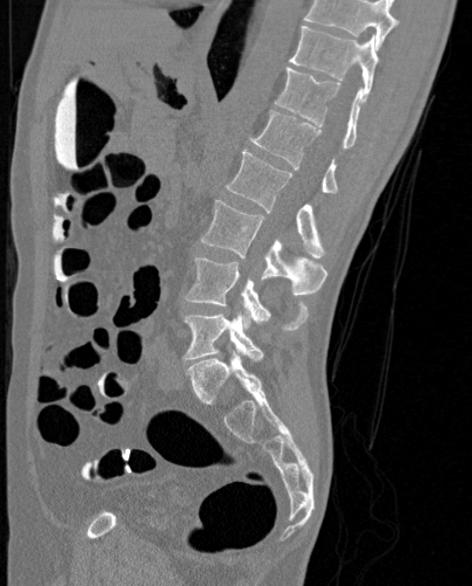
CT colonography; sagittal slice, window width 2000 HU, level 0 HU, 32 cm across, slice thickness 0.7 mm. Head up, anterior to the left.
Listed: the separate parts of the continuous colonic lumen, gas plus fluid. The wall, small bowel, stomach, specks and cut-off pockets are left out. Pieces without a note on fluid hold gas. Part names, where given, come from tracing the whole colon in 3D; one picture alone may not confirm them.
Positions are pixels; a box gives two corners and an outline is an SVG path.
The fluid lies against the anterior wall of the bowel, so the patient is prone.
The plane lies 1 cm left of the midline. 6 separate pieces of colon lumen.
Sigmoid colon at x1=38 y1=405 x2=78 y2=445: 2.3 cm wide. Transverse colon at x1=54 y1=78 x2=114 y2=169: 3.8 cm wide, fluid fills about 40%, tagged bright, near 860 HU, up to 18 mm deep, fluid at x1=54 y1=78 x2=79 y2=169. Sigmoid colon at outline M116 449L120 451L121 459L124 462L122 467L123 473L119 475L117 474L114 476L104 477L99 473V468L96 467L91 469L89 479H85L82 475V467L85 464L92 460L100 461L102 457L109 451Z: 1.6 cm wide, fluid fills about 25%, tagged (760 HU), up to 12 mm deep, fluid at x1=82 y1=460 x2=99 y2=479. Sigmoid colon at x1=128 y1=450 x2=155 y2=472: 1.4 cm wide, gas, with bright residue at its wall. Upper rectum or lowest sigmoid colon at x1=147 y1=411 x2=225 y2=466: 3.2 cm wide. Rectum at x1=189 y1=482 x2=275 y2=551: 4.3 cm wide.